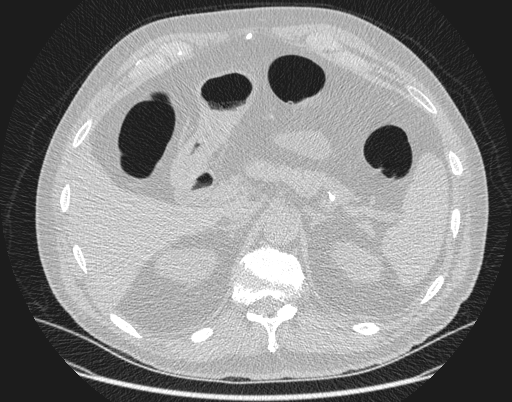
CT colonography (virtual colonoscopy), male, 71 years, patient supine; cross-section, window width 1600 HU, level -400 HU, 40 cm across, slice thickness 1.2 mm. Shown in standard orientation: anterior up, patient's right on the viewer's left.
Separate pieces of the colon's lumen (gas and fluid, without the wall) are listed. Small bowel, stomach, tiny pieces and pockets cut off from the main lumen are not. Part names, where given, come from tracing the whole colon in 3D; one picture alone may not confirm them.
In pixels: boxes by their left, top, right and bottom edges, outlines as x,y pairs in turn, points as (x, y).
Height: about 14 cm above the top of the iliac crests. Colon lumen: 3 pieces.
1. Right colic (hepatic) flexure, on the patient's right: (l=119, t=94, r=174, b=177); 3.8 cm wide; no fluid.
2. Transverse colon, near the midline: (l=268, t=55, r=324, b=101); 3.4 cm wide; filled with gas.
3. Descending colon near the left colic (splenic) flexure, on the patient's left: (l=364, t=126, r=411, b=177); 3.2 cm wide; no fluid.